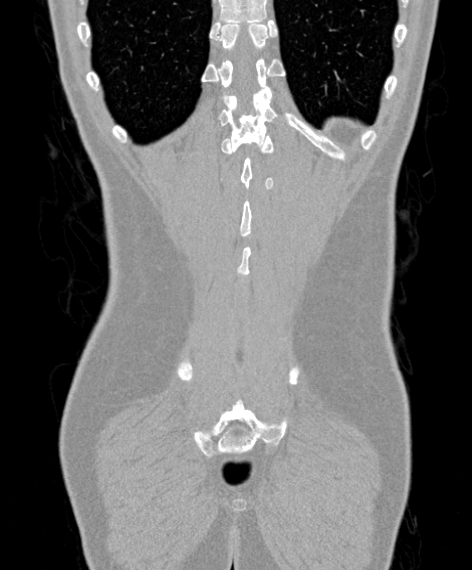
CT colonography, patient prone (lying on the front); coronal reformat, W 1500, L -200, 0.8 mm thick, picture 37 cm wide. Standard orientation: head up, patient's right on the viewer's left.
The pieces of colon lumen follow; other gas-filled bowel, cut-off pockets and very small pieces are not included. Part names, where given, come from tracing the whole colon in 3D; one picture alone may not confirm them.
Boxes give (left top right bottom), outlines (x y x y ...) and points (x y), in pixels.
Colon lumen: one piece.
1. Colon, near the midline: (223 463 249 483); 1.5 cm wide; no fluid.